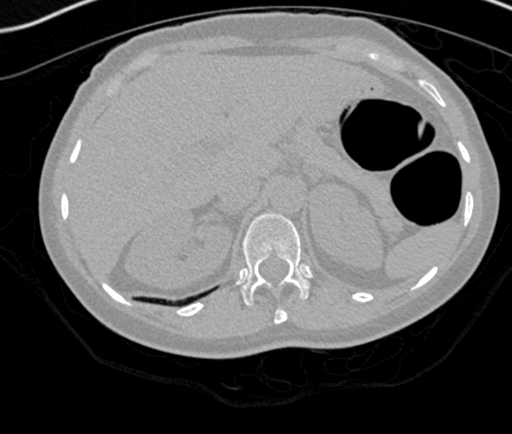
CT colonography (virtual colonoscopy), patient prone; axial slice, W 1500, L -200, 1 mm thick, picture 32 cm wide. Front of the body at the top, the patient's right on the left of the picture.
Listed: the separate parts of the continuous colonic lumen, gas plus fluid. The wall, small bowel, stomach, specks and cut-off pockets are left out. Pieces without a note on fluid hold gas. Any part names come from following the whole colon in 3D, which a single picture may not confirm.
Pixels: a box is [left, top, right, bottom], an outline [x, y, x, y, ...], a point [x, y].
The slice lies about 13 cm above the iliac crests. 2 separate pieces of colon lumen.
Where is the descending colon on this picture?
On the patient's left, [391, 152, 460, 224], 4.0 cm wide.
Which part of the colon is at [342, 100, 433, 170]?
Transverse colon near the splenic flexure, 4.2 cm wide.
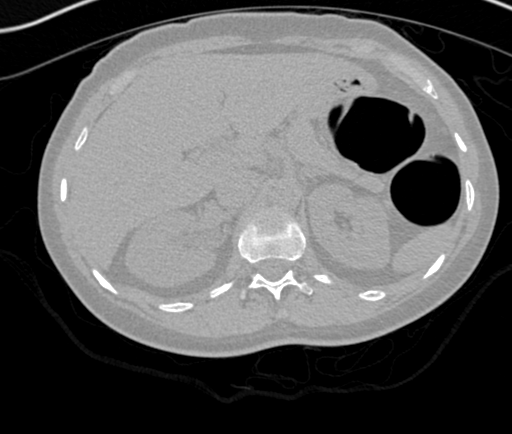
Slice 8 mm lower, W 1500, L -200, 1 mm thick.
Colon lumen: 3 pieces.
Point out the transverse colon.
On the patient's left, [329, 107, 340, 128], 0.5 cm wide; on the patient's left, [335, 97, 424, 172], 4.3 cm wide.
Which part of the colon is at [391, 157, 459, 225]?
Descending colon near the splenic flexure, 4.0 cm wide.
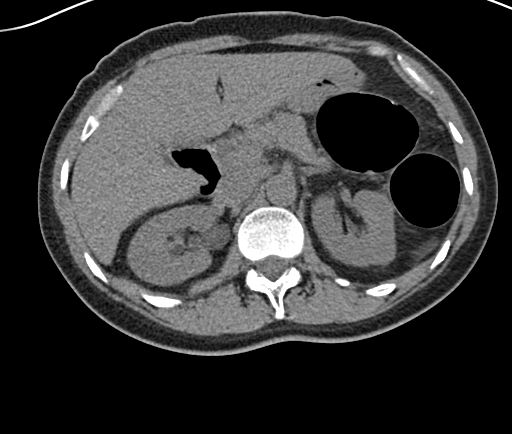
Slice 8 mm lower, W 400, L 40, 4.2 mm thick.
The open lumen of the colon shows in 2 places.
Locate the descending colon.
On the patient's left, [391, 156, 457, 225], 4.0 cm wide.
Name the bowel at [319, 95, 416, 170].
Transverse colon near the splenic flexure, 4.5 cm wide.